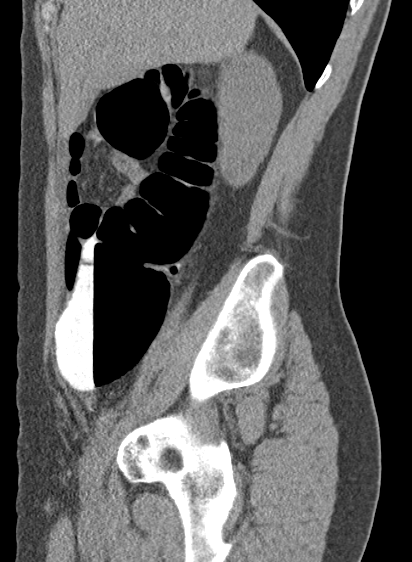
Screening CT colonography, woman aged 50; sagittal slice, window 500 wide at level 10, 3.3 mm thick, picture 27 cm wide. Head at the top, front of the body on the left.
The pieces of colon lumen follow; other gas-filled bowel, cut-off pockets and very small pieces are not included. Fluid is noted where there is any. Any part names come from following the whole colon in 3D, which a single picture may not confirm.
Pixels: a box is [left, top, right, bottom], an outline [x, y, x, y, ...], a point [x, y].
Position: prone (lying on the front), as the fluid layers on the front side.
The plane lies 7 cm right of the midline. Colon lumen: 5 pieces.
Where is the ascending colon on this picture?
Stretch from the ascending colon to the cecum, outline [155, 174, 167, 176, 197, 195, 195, 189, 202, 191, 198, 195, 206, 202, 198, 228, 177, 258, 162, 262, 145, 259, 141, 263, 143, 269, 162, 274, 167, 282, 160, 323, 144, 351, 121, 374, 98, 385, 71, 382, 63, 366, 60, 317, 71, 297, 78, 266, 86, 263, 81, 258, 82, 243, 98, 236, 106, 213, 113, 208, 120, 210, 130, 233, 139, 237, 141, 234, 126, 209, 134, 199, 140, 199, 159, 217, 173, 223, 141, 194, 143, 182], 6.1 cm wide, 20% of it is fluid, tagged bright, near 310 HU, up to 27 mm deep, fluid at [60, 237, 100, 383]; outline [166, 153, 171, 153, 185, 159, 186, 161, 196, 162, 208, 167, 211, 171, 207, 183, 193, 183, 192, 181, 179, 177, 176, 174, 164, 171, 161, 168, 161, 159], 1.3 cm wide; hepatic flexure running into the ascending colon, [169, 100, 215, 161], 1.6 cm wide.
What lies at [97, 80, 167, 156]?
Transverse colon running into the hepatic flexure, 3.8 cm wide.
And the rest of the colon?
Hepatic flexure, outline [166, 66, 174, 66, 179, 69, 182, 82, 186, 88, 185, 93, 179, 104, 175, 104, 173, 101, 173, 86, 168, 83, 164, 73, 163, 68], 1.0 cm wide.